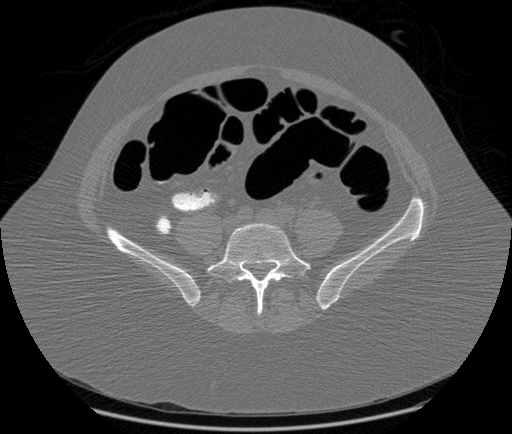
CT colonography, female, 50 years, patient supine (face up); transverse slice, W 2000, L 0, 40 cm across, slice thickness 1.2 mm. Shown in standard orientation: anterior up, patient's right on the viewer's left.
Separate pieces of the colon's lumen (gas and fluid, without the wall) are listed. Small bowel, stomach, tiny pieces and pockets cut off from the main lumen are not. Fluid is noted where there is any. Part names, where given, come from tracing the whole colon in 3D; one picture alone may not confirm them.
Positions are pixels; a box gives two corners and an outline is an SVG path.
Level: about 2 cm below the top of the iliac crests. Colon lumen: 3 pieces.
Cecum, on the patient's right, at x1=148 y1=92 x2=225 y2=179: 4.5 cm wide. Sigmoid colon near the descending colon, on the patient's left, at outline M314 117L348 139L349 148L344 158L337 166L309 158L307 167L281 190L265 198L252 197L245 183L255 159L290 126Z: 3.2 cm wide. Sigmoid-descending junction, on the patient's left, at x1=340 y1=146 x2=388 y2=210: 3.2 cm wide.